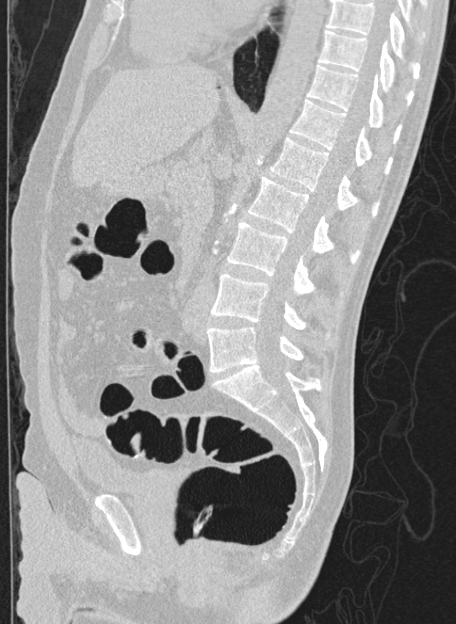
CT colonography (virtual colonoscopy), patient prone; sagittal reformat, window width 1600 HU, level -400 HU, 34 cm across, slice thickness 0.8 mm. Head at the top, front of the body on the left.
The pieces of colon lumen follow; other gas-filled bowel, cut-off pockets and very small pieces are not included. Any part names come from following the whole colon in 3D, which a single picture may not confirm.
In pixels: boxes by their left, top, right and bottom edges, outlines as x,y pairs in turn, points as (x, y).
The plane lies in the midline. Colon lumen: 5 pieces.
1. Transverse colon: (l=95, t=198, r=145, b=257); 2.7 cm wide; gas-filled, no fluid.
2. Sigmoid colon: outline (138,410,155,416,161,427,164,427,170,418,177,420,181,453,176,459,164,462,158,461,155,457,147,458,146,450,141,449,140,431,135,432,129,439,134,453,132,456,113,446,107,428,114,425,120,416,125,420,129,413); 2.5 cm wide; filled with gas.
3. Rectum: (l=175, t=455, r=295, b=544); 5.3 cm wide; filled with gas.
4. Rectosigmoid region: (l=186, t=417, r=199, b=451); 0.9 cm wide; gas only.
5. Rectosigmoid region: (l=203, t=417, r=271, b=462); 2.4 cm wide; no fluid.